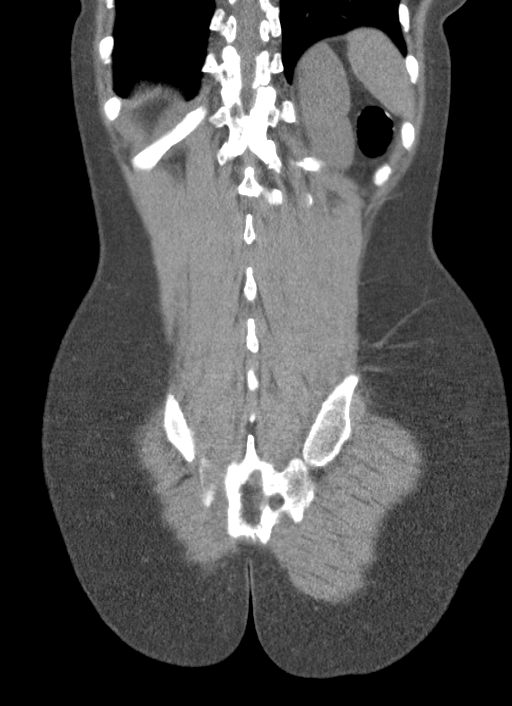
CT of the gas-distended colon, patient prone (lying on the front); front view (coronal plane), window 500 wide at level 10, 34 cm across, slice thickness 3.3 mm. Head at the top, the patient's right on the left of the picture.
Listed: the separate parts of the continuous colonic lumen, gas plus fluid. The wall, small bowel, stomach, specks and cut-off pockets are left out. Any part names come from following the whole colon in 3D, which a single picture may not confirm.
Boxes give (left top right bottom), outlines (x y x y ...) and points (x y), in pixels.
The open lumen of the colon shows in one place.
1. Descending colon, on the patient's left: (359 109 390 154); 1.9 cm wide; gas only.